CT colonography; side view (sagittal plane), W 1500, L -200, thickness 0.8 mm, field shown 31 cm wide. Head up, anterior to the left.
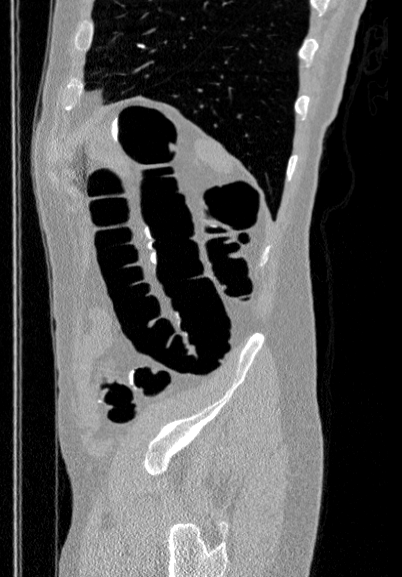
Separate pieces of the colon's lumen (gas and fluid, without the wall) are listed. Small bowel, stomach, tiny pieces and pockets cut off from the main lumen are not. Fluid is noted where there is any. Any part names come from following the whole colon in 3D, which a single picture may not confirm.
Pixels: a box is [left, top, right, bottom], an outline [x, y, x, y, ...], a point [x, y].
Position: prone (face down), as the fluid layers on the anterior side.
The plane lies 12 cm left of the midline. 9 separate pieces of colon lumen.
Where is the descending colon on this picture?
[204, 181, 258, 230], 3.3 cm wide; outline [218, 238, 226, 238, 222, 241, 223, 244, 238, 244, 239, 247, 236, 250, 228, 252, 226, 255, 228, 258, 242, 258, 245, 261, 246, 276, 251, 283, 249, 293, 237, 296, 227, 294, 225, 292, 227, 285, 221, 283, 215, 275, 212, 268, 213, 263, 209, 259, 207, 243], 2.1 cm wide; [238, 233, 248, 243], 0.7 cm wide.
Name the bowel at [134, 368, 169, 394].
Sigmoid colon, 1.5 cm wide, gas-filled; some tagged residue lies along the wall.
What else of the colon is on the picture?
Transverse colon, [87, 169, 122, 196], 2.0 cm wide.
Transverse colon, [90, 198, 128, 225], 2.0 cm wide.
Transverse colon, outline [166, 167, 172, 172, 160, 176, 173, 177, 175, 192, 184, 198, 193, 228, 188, 239, 196, 244, 203, 269, 189, 278, 212, 283, 230, 325, 228, 351, 207, 373, 180, 372, 137, 350, 122, 330, 97, 258, 97, 232, 130, 231, 124, 244, 133, 246, 137, 259, 122, 266, 139, 266, 142, 279, 129, 285, 148, 284, 144, 295, 159, 305, 146, 327, 167, 320, 173, 332, 165, 347, 179, 335, 185, 355, 196, 360, 196, 346, 154, 268, 156, 239, 141, 207, 143, 172], 3.4 cm wide, a little fluid, tagged (740 HU), up to 5 mm deep, fluid at [151, 251, 157, 262].
Sigmoid colon, [102, 382, 134, 422], 1.8 cm wide.
Left colic (splenic) flexure, [112, 107, 176, 163], 3.9 cm wide, 5% of it is fluid, tagged (790 HU), up to 6 mm deep, fluid at [112, 117, 119, 139].